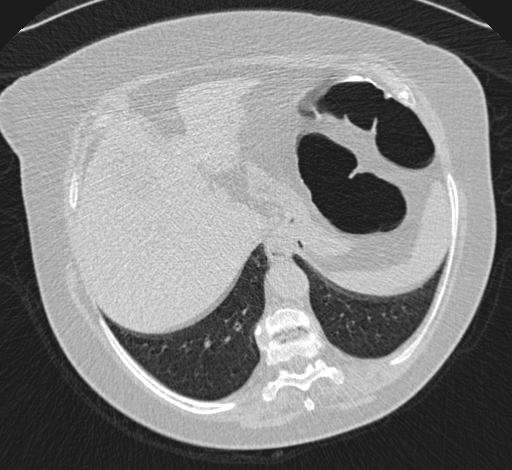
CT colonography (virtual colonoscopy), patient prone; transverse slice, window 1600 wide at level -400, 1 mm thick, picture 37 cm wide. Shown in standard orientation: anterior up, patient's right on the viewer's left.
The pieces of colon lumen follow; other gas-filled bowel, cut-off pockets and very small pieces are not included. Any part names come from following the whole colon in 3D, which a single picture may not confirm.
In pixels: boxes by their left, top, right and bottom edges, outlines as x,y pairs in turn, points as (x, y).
Height: about 20 cm above the top of the iliac crests. The open lumen of the colon shows in 2 places.
Colonic loop, on the patient's left, at outline (310,134,321,135,354,156,356,165,348,174,349,179,369,173,398,189,405,211,399,222,393,224,394,228,352,233,337,227,320,211,298,163,300,140): 4.0 cm wide, gas-filled, no fluid. Colonic loop, on the patient's left, at outline (349,77,371,80,372,85,382,91,384,99,393,99,416,116,433,145,425,166,407,167,382,154,376,143,376,116,370,128,365,129,352,122,347,113,339,117,326,107,319,107,322,105,318,101,331,87): 3.5 cm wide, a little fluid, tagged bright, near 500 HU, up to 5 mm deep, fluid at (l=343, t=77, r=372, b=83).